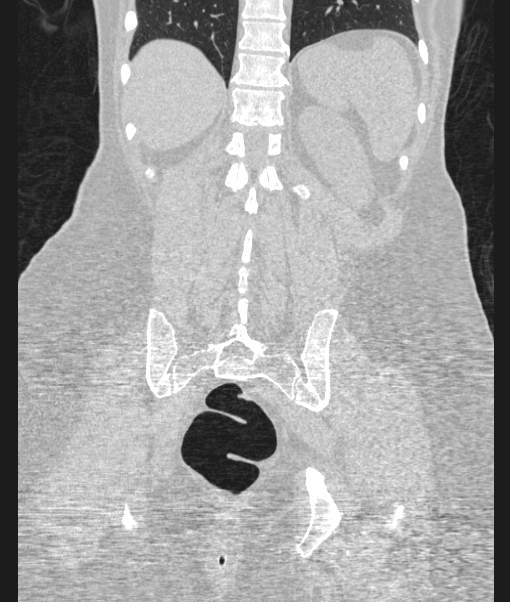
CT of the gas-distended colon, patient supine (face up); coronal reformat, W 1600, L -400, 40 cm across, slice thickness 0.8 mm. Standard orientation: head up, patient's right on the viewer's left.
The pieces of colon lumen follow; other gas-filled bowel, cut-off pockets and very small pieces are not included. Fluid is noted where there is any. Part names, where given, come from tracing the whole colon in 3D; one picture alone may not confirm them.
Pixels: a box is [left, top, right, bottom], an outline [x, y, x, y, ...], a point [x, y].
The open lumen of the colon shows in one place.
1. Loop of colon, near the midline: outline [225, 384, 235, 384, 240, 389, 237, 398, 259, 407, 275, 435, 275, 448, 265, 458, 255, 460, 231, 452, 225, 455, 258, 470, 255, 479, 238, 492, 211, 482, 187, 464, 182, 455, 184, 437, 201, 414, 216, 413, 243, 425, 247, 423, 240, 416, 206, 403, 211, 391]; 3.6 cm wide.